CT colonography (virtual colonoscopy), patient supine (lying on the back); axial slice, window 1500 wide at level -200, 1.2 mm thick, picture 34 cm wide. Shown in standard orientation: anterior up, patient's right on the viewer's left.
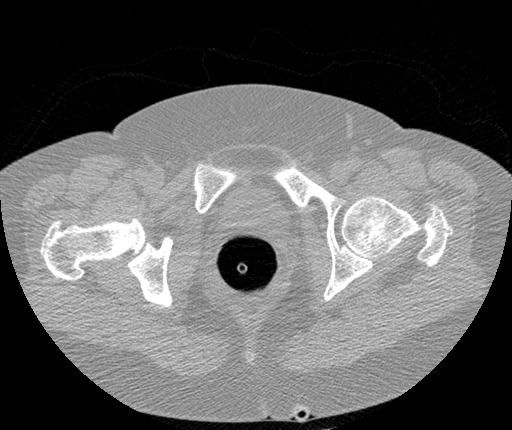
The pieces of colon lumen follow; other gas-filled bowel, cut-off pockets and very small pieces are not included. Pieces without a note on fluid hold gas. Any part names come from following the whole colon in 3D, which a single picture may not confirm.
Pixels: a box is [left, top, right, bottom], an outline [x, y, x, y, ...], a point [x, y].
The slice lies about 15 cm below the iliac crests. Colon lumen: one piece.
1. Rectum, near the midline: [218, 238, 275, 290]; 3.5 cm wide.